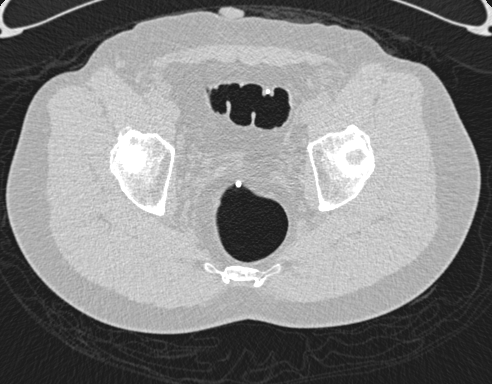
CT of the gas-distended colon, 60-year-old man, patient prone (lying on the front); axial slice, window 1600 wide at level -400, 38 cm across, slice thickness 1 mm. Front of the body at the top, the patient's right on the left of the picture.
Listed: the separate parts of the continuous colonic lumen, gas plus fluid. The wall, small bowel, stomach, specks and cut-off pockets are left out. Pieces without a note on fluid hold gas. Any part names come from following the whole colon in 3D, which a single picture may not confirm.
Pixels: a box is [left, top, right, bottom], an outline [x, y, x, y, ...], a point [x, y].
Level: about 12 cm below the top of the iliac crests. 2 separate pieces of colon lumen.
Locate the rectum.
Near the midline, [217, 185, 287, 261], 4.9 cm wide, gas-filled; some tagged residue lies along the wall.
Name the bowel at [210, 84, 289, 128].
Sigmoid colon, 2.3 cm wide.
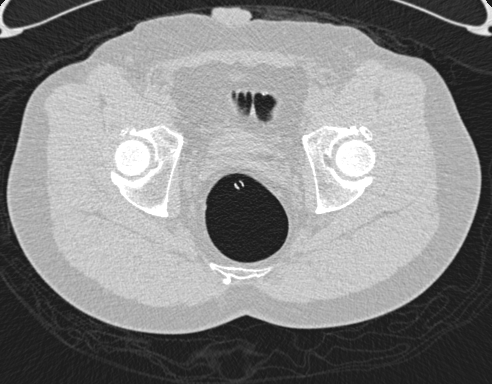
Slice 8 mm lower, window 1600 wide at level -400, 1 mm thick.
3 separate pieces of colon lumen.
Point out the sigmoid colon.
Near the midline, [238, 93, 251, 111], 0.6 cm wide; near the midline, outline [256, 94, 260, 94, 263, 97, 268, 95, 274, 101, 273, 105, 266, 113, 267, 115, 264, 120, 263, 118, 259, 117, 260, 116, 257, 113, 255, 107, 254, 103], 1.3 cm wide.
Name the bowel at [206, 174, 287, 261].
Rectum, 5.9 cm wide.
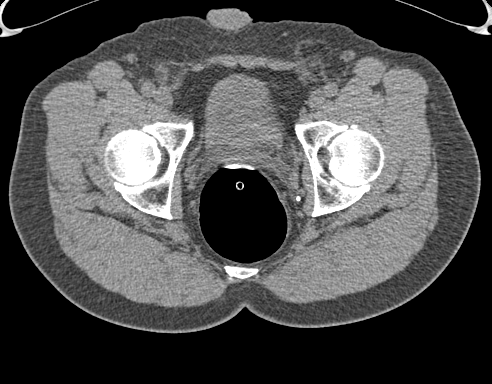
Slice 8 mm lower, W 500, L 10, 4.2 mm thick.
Colon lumen: one piece.
1. Rectum, near the midline: [201, 165, 285, 261]; 6.3 cm wide; a little fluid, contrast-tagged, about 520 HU, up to 5 mm deep, fluid at [226, 165, 253, 171].